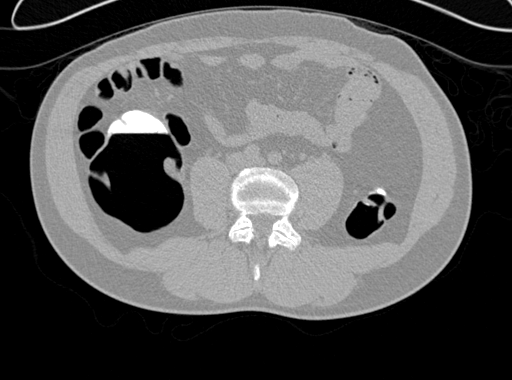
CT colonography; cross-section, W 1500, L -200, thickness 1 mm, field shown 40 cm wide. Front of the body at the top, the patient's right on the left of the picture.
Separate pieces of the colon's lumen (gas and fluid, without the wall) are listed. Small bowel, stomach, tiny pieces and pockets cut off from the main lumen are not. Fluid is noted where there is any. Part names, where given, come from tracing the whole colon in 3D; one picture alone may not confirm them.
In pixels: boxes by their left, top, right and bottom edges, outlines as x,y pairs in turn, points as (x, y).
Patient prone (face down): fluid settles along the front wall.
The slice lies about 2 cm above the iliac crests. Colon lumen: 4 pieces.
Cecum, on the patient's right, at (l=89, t=110, r=183, b=231): 4.9 cm wide, fluid fills about 15%, tagged (880 HU), up to 20 mm deep, fluid at (l=110, t=110, r=166, b=135). Descending colon, on the patient's left, at outline (359,202,368,207,377,207,376,221,378,224,382,221,377,228,361,238,351,235,346,227,346,221,348,217): 2.2 cm wide. Descending colon, on the patient's left, at (l=369, t=188, r=385, b=204): 0.9 cm wide, about 45% fluid, tagged (660 HU), up to 7 mm deep, fluid at (l=371, t=188, r=385, b=196). Descending colon, on the patient's left, at (l=384, t=203, r=395, b=218): 0.8 cm wide.